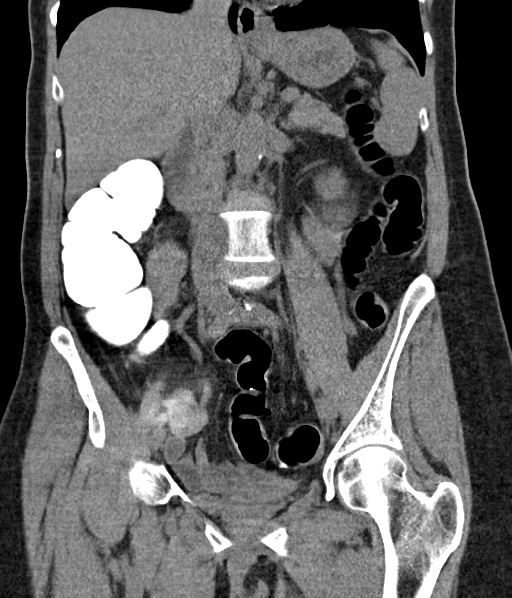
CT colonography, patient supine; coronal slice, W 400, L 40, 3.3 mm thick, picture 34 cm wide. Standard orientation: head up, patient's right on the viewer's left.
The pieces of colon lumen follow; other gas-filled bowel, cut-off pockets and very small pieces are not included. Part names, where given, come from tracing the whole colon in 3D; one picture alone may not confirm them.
In pixels: boxes by their left, top, right and bottom edges, outlines as x,y pairs in turn, points as (x, y).
12 separate pieces of colon lumen.
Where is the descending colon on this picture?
Descending colon running into the splenic flexure, on the patient's left, (l=350, t=107, r=370, b=123), 1.0 cm wide, gas only; on the patient's left, (l=362, t=143, r=381, b=158), 0.8 cm wide, gas-filled, no fluid.
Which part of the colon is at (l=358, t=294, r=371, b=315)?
Sigmoid colon, 0.7 cm wide, gas-filled, no fluid.
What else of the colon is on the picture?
Ascending colon, on the patient's right, (l=63, t=160, r=162, b=343), 4.8 cm wide, filled with fluid, tagged bright, near 740 HU.
Ascending colon near the cecum, on the patient's right, outline (157,323,164,323,165,328,163,337,160,341,152,345,148,349,143,349,143,340), 0.9 cm wide, fluid-filled, almost no gas, contrast-tagged, about 1140 HU.
Sigmoid colon, near the midline, outline (231,332,251,333,267,350,268,355,261,376,263,380,261,387,250,386,246,388,239,381,240,368,255,359,252,354,245,353,238,361,234,361,229,355,222,355,218,351,218,345), 1.6 cm wide, no fluid.
Sigmoid colon, near the midline, (l=233, t=395, r=268, b=412), 1.0 cm wide, gas only.
Sigmoid colon, near the midline, (l=233, t=421, r=266, b=461), 1.6 cm wide, no fluid.
Sigmoid colon, near the midline, (l=294, t=428, r=318, b=460), 1.4 cm wide, gas only.
Sigmoid colon, on the patient's left, outline (370,224,376,227,377,234,372,242,368,242,366,244,368,249,367,252,361,256,363,263,361,269,355,270,353,268,350,270,346,265,345,259,350,238,359,227), 1.2 cm wide, gas only.
Sigmoid colon, on the patient's left, (l=366, t=306, r=381, b=325), 1.0 cm wide, gas-filled, no fluid.
Junction of the sigmoid and descending colon, on the patient's left, (l=385, t=176, r=420, b=248), 1.6 cm wide, filled with gas.